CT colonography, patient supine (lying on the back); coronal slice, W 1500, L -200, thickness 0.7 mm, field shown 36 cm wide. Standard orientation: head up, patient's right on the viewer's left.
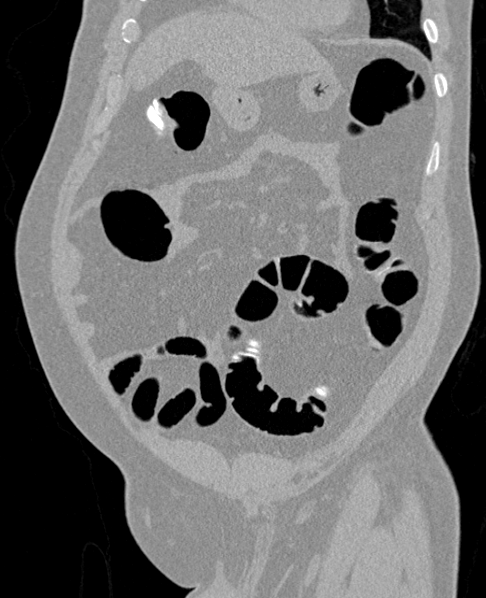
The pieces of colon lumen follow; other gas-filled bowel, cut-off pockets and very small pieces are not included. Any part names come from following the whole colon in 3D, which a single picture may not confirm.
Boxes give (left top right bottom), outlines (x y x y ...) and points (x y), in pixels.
15 separate pieces of colon lumen.
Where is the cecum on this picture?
On the patient's right, (101 190 170 260), 4.3 cm wide, gas only.
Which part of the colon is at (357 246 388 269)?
Descending colon, 1.2 cm wide, almost all gas.
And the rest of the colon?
Transverse colon, on the patient's right, outline (155 100 159 103 164 113 163 119 165 126 161 130 164 133 164 135 158 135 154 130 154 125 146 114 147 109), 1.2 cm wide, fluid fills about 80%, contrast-tagged, about 970 HU, fluid at (146 100 165 128).
Transverse colon, on the patient's right, outline (179 91 194 92 203 99 209 110 203 137 199 144 190 150 185 150 176 142 174 131 180 126 176 119 170 116 161 100 161 98 169 99), 2.6 cm wide, filled with gas.
Sigmoid colon, near the midline, outline (247 357 253 359 260 375 255 387 262 391 267 385 277 396 270 404 270 412 278 409 282 399 289 398 295 402 294 410 297 413 303 409 304 403 308 403 311 411 322 418 322 424 315 424 310 431 290 435 274 434 245 420 233 406 235 397 227 392 226 379 227 374 234 370 229 365), 2.4 cm wide, gas-filled; some tagged residue lies along the wall.
Sigmoid colon, near the midline, (236 281 277 320), 2.4 cm wide, gas only.
Sigmoid colon, near the midline, (259 261 277 285), 1.1 cm wide, no fluid.
Sigmoid colon, near the midline, (280 255 309 289), 1.7 cm wide, no fluid.
Sigmoid colon, on the patient's left, outline (314 260 341 274 346 282 347 292 344 299 338 301 331 311 327 312 319 308 315 310 316 315 311 315 305 314 303 302 310 307 315 298 311 294 305 295 302 289), 2.6 cm wide, gas only.
Junction of the sigmoid and descending colon, on the patient's left, (310 397 324 410), 0.5 cm wide, filled with gas.
Splenic flexure, on the patient's left, (351 59 413 125), 3.7 cm wide, gas only.
Descending colon, on the patient's left, (356 199 396 241), 2.5 cm wide, gas only.
Descending colon, on the patient's left, (367 305 400 344), 2.2 cm wide, gas only.
Descending colon, on the patient's left, (382 271 416 304), 2.2 cm wide, gas only.
Splenic flexure, on the patient's left, (414 76 423 98), 0.7 cm wide, filled with gas.